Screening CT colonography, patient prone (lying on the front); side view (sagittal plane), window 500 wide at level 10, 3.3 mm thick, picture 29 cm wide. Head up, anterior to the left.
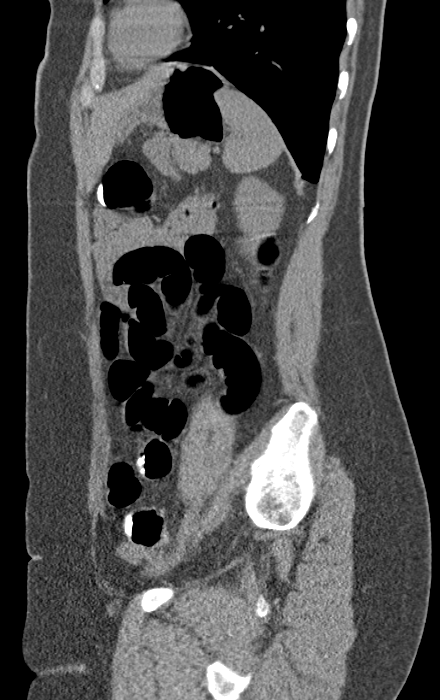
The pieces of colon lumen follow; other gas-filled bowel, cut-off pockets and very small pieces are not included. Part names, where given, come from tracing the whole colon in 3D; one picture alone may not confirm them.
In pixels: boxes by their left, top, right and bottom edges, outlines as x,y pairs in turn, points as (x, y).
The plane lies 7 cm left of the midline. The open lumen of the colon shows in 3 places.
1. Transverse colon: (l=98, t=161, r=151, b=204); 2.5 cm wide; fluid fills about 10%, tagged (560 HU), up to 6 mm deep, fluid at (l=98, t=184, r=106, b=204).
2. Sigmoid colon: (l=125, t=512, r=161, b=544); 1.8 cm wide; 20% of it is fluid, contrast-tagged, about 600 HU, up to 7 mm deep, fluid at (l=125, t=516, r=134, b=536).
3. Descending colon near the splenic flexure: (l=262, t=247, r=274, b=258); 0.7 cm wide; gas-filled, no fluid.